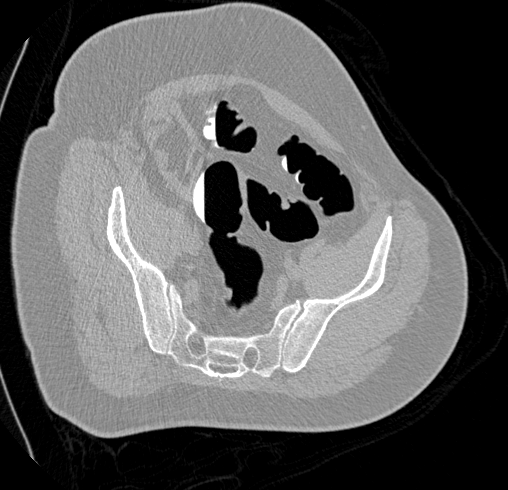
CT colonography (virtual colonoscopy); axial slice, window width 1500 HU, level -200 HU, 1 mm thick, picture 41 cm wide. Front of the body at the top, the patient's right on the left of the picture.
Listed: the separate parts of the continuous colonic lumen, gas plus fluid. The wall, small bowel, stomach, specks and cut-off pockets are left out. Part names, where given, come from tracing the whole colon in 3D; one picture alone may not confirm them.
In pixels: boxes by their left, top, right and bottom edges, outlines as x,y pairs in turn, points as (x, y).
Patient in right lateral decubitus: fluid settles along the right wall.
The slice lies about 8 cm below the iliac crests. Colon lumen: 5 pieces.
1. Sigmoid colon near the rectum, near the midline: outline (221,161,233,166,241,199,240,223,226,236,235,237,238,244,253,249,262,267,256,294,239,307,229,303,233,289,226,284,225,274,209,244,214,231,205,225,194,205,194,190,204,169); 3.8 cm wide; fluid fills about 10%, tagged (900 HU), up to 9 mm deep, fluid at (l=194, t=172, r=204, b=221).
2. Loop of colon, on the patient's right: (l=204, t=118, r=214, b=138); 0.9 cm wide; 90% of it is fluid, tagged (970 HU), up to 9 mm deep, fluid at (l=204, t=121, r=214, b=138).
3. Sigmoid colon, near the midline: outline (222,101,227,103,225,106,229,110,235,111,234,117,236,120,242,120,234,128,231,134,233,136,248,127,253,128,255,131,255,143,249,151,243,152,227,149,218,144,216,136,216,112,218,105); 1.6 cm wide; gas-filled, no fluid.
4. Sigmoid colon, on the patient's left: outline (248,179,264,186,270,195,273,192,278,195,282,210,287,210,290,203,298,201,307,205,316,220,317,232,312,237,296,241,281,240,270,231,268,220,264,222,263,230,250,213); 2.8 cm wide; gas-filled, no fluid.
5. Sigmoid colon, on the patient's left: outline (293,135,297,136,298,143,306,144,316,155,331,162,338,173,347,179,353,200,350,210,325,214,320,204,323,197,311,199,303,192,296,180,297,172,291,173,288,170,287,156,278,153,279,147); 3.2 cm wide; gas-filled; some tagged residue lies along the wall.